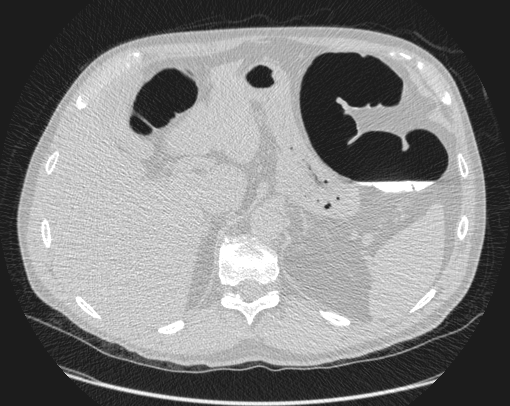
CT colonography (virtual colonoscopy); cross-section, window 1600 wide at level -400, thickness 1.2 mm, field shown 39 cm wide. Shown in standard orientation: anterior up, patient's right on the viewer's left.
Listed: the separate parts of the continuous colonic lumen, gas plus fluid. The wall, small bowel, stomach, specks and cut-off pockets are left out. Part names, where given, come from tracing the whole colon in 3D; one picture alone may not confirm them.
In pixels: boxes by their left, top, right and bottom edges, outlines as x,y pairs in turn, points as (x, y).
Position: supine (lying on the back), as the fluid layers on the posterior side.
The slice lies about 16 cm above the top of the iliac crests. Colon lumen: 3 pieces.
1. Right colic (hepatic) flexure, on the patient's right: (l=130, t=116, r=150, b=134); 0.9 cm wide; filled with gas.
2. Right colic (hepatic) flexure, on the patient's right: (l=134, t=69, r=196, b=127); 3.3 cm wide; gas-filled, no fluid.
3. Splenic flexure running into the transverse colon, on the patient's left: outline (327,53,371,56,402,82,399,100,391,105,367,102,354,106,340,96,335,98,342,114,350,116,355,124,356,133,346,144,368,132,385,132,398,137,400,149,405,152,410,147,406,139,410,132,427,131,436,137,447,156,445,169,431,184,420,189,386,191,357,183,321,158,305,127,300,92,308,68,317,57); 4.1 cm wide; fluid fills about 5%, contrast-tagged, about 890 HU, up to 10 mm deep, fluid at (l=358, t=179, r=433, b=191).
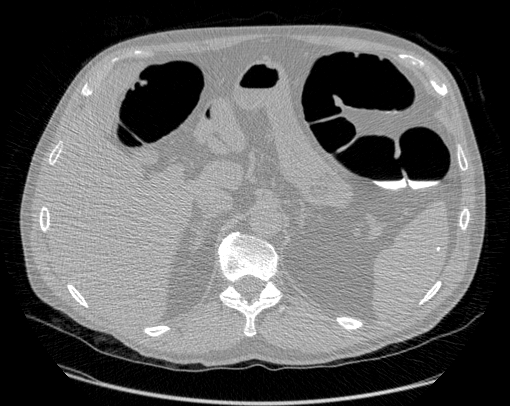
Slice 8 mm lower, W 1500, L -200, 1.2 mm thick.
Colon lumen: 5 pieces.
1. Right colic (hepatic) flexure running into the ascending colon, on the patient's right: (l=118, t=125, r=141, b=146); 0.8 cm wide; gas only.
2. Right colic (hepatic) flexure, on the patient's right: (l=120, t=61, r=203, b=142); 4.1 cm wide; gas-filled, no fluid.
3. Transverse colon, on the patient's left: (l=302, t=52, r=413, b=121); 4.0 cm wide; gas-filled, no fluid.
4. Transverse colon near the splenic flexure, on the patient's left: outline (340,117,353,125,355,133,349,141,336,148,333,152,329,152,321,145,310,126); 2.2 cm wide; filled with gas.
5. Descending colon running into the splenic flexure, on the patient's left: (l=336, t=128, r=449, b=188); 3.8 cm wide; fluid fills about 10%, contrast-tagged, about 880 HU, up to 10 mm deep, fluid at (l=374, t=176, r=438, b=188).
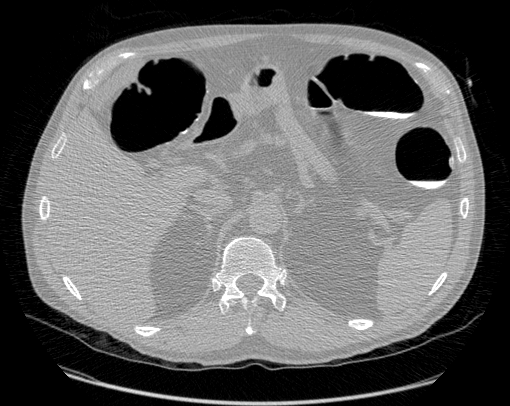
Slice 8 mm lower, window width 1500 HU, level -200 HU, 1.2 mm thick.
Colon lumen: 4 pieces.
1. Right colic (hepatic) flexure, on the patient's right: (l=111, t=58, r=204, b=151); 4.2 cm wide; gas-filled; some tagged residue lies along the wall.
2. Transverse colon, on the patient's left: outline (310,81,315,83,328,97,331,103,330,105,311,105,308,92,308,86); 1.3 cm wide; gas only.
3. Transverse colon, on the patient's left: (l=317, t=54, r=422, b=117); 4.3 cm wide; 5% of it is fluid, tagged bright, near 1310 HU, up to 7 mm deep, fluid at (l=365, t=109, r=414, b=117).
4. Descending colon near the splenic flexure, on the patient's left: (l=396, t=128, r=450, b=188); 4.0 cm wide; 10% of it is fluid, tagged (920 HU), up to 8 mm deep, fluid at (l=409, t=178, r=446, b=188).